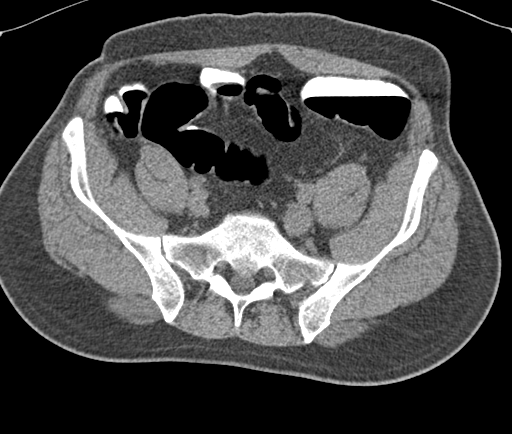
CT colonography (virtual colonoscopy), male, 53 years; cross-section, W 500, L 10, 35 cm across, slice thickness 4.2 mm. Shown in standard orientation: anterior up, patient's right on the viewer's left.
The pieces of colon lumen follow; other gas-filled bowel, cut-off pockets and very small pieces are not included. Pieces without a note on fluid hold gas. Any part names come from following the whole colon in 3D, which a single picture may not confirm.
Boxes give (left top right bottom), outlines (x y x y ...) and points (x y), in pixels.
Position: prone (lying on the front), as the fluid layers on the anterior side.
Level: about 5 cm below the top of the iliac crests. 2 separate pieces of colon lumen.
1. Sigmoid colon, on the patient's right: outline (175 84 199 89 205 104 174 130 181 134 187 127 196 127 220 141 224 156 232 147 241 155 247 155 259 167 252 177 247 174 246 177 226 176 215 163 200 171 196 161 181 163 167 147 145 135 143 121 152 95 166 85); 2.8 cm wide.
2. Sigmoid colon near the descending colon, on the patient's left: (304 77 408 136); 3.1 cm wide; about 40% fluid, contrast-tagged, about 550 HU, up to 16 mm deep, fluid at (304 77 406 100).